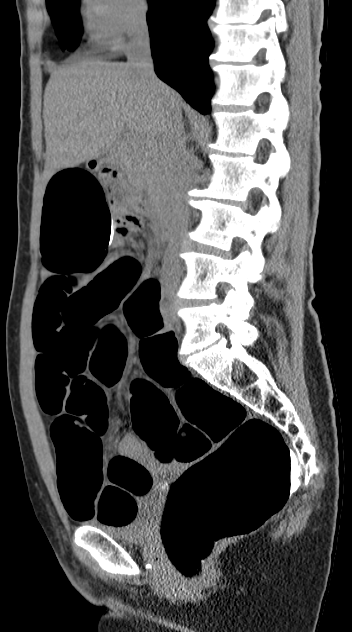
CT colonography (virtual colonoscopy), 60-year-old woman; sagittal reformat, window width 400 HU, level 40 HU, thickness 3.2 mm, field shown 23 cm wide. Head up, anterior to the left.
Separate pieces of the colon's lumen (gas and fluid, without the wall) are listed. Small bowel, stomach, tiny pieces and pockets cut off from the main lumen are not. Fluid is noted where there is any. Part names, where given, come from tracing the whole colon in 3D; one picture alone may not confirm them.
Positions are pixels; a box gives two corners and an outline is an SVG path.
Position: supine (face up), as the fluid layers on the back side.
The plane lies 1 cm right of the midline. Colon lumen: 3 pieces.
1. Transverse colon: x1=41 y1=169 x2=114 y2=271; 4.4 cm wide; under 5% fluid, contrast-tagged, about 400 HU, up to 4 mm deep, fluid at x1=109 y1=221 x2=114 y2=240.
2. Rectum near the sigmoid colon: outline M254 420L277 432L283 445L293 452L298 485L280 508L253 529L211 538L208 551L197 558L192 569L185 571L169 553L162 532L173 485Z; 5.4 cm wide; under 5% fluid, contrast-tagged, about 1540 HU, up to 6 mm deep, fluid at x1=289 y1=451 x2=298 y2=495.
3. Sigmoid colon: outline M195 379L202 381L215 393L233 401L244 412L242 419L217 440L196 422L188 419L179 404V394Z; 2.5 cm wide.